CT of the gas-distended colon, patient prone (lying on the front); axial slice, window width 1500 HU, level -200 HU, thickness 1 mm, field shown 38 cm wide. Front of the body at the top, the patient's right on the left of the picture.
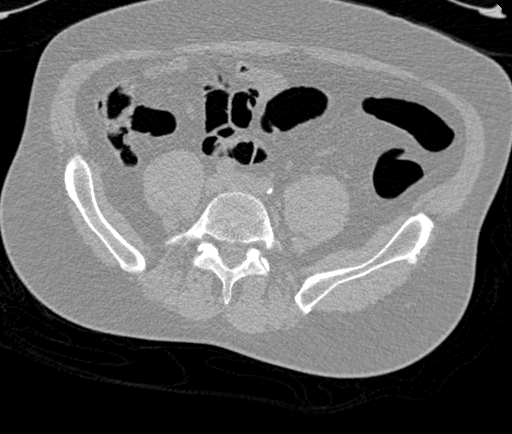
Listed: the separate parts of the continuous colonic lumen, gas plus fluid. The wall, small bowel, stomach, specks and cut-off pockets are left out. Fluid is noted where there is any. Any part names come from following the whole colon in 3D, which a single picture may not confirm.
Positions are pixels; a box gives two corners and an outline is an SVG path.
Level: about 2 cm below the top of the iliac crests. 3 separate pieces of colon lumen.
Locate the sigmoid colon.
On the patient's left, x1=262 y1=87 x2=326 y2=131, 2.5 cm wide; on the patient's left, outline M369 98H389L424 107L451 130L453 133L451 141L439 150L425 148L405 128L367 112L363 103Z, 2.4 cm wide.
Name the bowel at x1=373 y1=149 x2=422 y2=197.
Junction of the sigmoid and descending colon, 2.6 cm wide.